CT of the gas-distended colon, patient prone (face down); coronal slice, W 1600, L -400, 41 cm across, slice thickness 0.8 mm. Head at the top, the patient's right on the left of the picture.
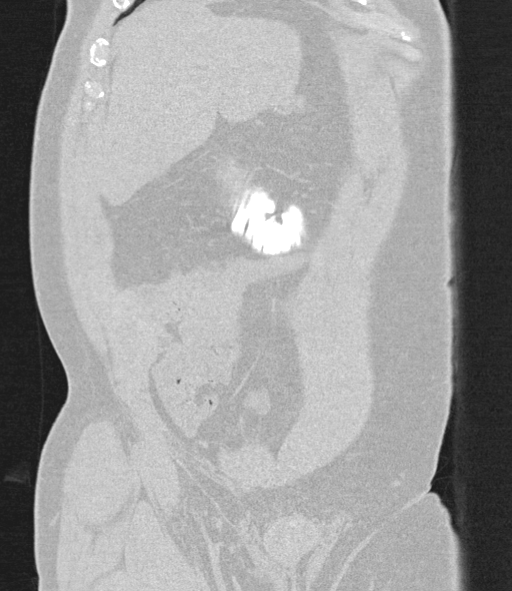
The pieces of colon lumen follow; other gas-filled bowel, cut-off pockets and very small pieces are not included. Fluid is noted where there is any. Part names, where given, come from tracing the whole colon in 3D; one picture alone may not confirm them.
Boxes give (left top right bottom), outlines (x y x y ...) and points (x y), in pixels.
Colon lumen: one piece.
Transverse colon, near the midline, at (231 188 302 255): 2.9 cm wide, filled with fluid, tagged bright, near 660 HU.